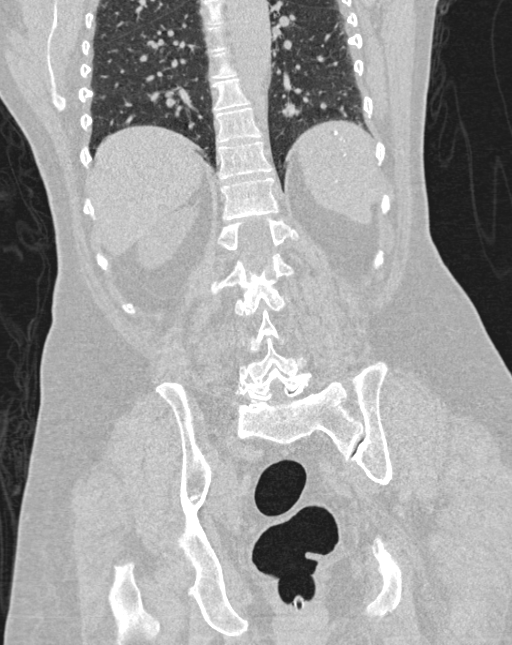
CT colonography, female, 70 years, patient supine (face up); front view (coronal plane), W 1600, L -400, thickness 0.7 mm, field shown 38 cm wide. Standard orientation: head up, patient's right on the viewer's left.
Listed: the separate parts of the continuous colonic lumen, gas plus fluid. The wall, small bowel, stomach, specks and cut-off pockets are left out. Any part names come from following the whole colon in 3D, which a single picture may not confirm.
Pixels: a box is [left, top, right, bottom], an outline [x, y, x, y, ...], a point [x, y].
The open lumen of the colon shows in 2 places.
1. Rectum: outline [307, 507, 322, 508, 332, 516, 337, 540, 327, 553, 304, 553, 306, 559, 316, 563, 309, 574, 313, 594, 308, 599, 297, 594, 287, 602, 279, 593, 279, 577, 260, 570, 253, 561, 253, 551, 265, 531, 289, 521]; 3.6 cm wide; filled with gas.
2. Upper rectum or lowest sigmoid colon: [255, 461, 305, 514]; 3.2 cm wide; gas only.